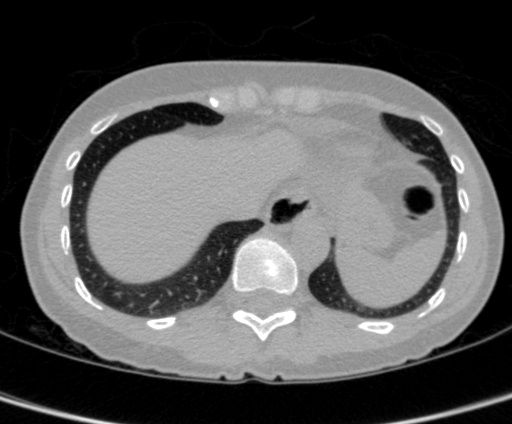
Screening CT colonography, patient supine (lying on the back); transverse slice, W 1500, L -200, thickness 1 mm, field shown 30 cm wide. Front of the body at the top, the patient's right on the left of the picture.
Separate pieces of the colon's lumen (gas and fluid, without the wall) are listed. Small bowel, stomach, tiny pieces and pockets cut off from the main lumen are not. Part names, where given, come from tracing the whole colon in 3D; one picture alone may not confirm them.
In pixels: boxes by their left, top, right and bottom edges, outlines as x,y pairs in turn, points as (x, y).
Height: about 19 cm above the top of the iliac crests. The open lumen of the colon shows in one place.
1. Splenic flexure, on the patient's left: (l=406, t=188, r=431, b=212); 1.3 cm wide; no fluid.